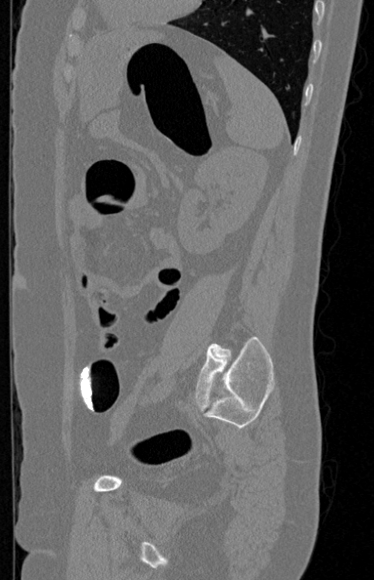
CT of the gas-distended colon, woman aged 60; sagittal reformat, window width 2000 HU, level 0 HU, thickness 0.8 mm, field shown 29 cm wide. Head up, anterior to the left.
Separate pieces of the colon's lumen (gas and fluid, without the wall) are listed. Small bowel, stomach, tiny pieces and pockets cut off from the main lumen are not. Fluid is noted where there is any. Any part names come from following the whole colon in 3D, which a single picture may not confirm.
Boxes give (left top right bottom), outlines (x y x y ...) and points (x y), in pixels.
Patient prone: fluid settles along the front wall.
The plane lies 5 cm left of the midline. The open lumen of the colon shows in 5 places.
1. Sigmoid colon: (80 361 118 411); 3.0 cm wide; about 30% fluid, contrast-tagged, about 1670 HU, up to 12 mm deep, fluid at (80 365 94 410).
2. Transverse colon: (82 160 134 201); 2.6 cm wide; 5% of it is fluid, up to 4 mm deep, fluid at (82 183 86 197).
3. Transverse colon: (93 203 121 213); 0.7 cm wide.
4. Descending colon running into the left colic (splenic) flexure: outline (154 43 168 47 183 60 196 88 210 139 210 147 200 155 187 152 164 134 151 116 145 85 140 83 136 94 129 84 127 73 132 56); 4.1 cm wide.
5. Sigmoid colon: (133 430 190 463); 2.1 cm wide.